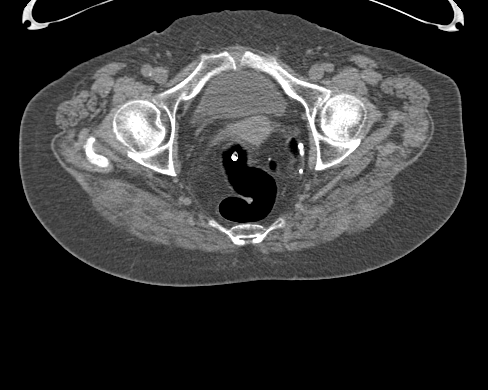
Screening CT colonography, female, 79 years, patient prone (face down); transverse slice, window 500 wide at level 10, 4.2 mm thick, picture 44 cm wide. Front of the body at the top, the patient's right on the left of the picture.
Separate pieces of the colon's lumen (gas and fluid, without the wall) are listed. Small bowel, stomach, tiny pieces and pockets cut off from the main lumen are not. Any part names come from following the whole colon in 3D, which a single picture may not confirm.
Pixels: a box is [left, top, right, bottom], an outline [x, y, x, y, ...], a point [x, y].
Level: about 12 cm below the iliac crests. The open lumen of the colon shows in one place.
1. Rectum, near the midline: outline [230, 151, 230, 159, 233, 162, 239, 158, 239, 151, 243, 157, 240, 163, 242, 168, 260, 171, 273, 182, 272, 202, 269, 210, 262, 217, 239, 221, 225, 217, 220, 211, 220, 205, 226, 199, 238, 199, 249, 206, 255, 201, 253, 196, 239, 191, 233, 183, 233, 172, 226, 163, 226, 155]; 2.4 cm wide; gas-filled; some tagged residue lies along the wall.